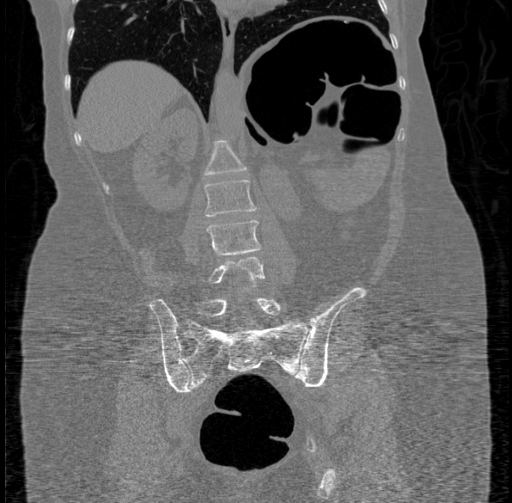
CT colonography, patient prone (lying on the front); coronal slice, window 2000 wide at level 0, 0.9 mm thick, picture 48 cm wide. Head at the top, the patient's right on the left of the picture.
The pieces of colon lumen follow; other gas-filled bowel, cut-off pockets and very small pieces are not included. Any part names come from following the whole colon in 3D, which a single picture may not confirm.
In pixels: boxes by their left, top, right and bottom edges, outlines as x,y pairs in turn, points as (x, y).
The open lumen of the colon shows in 5 places.
1. Loop of colon, across the midline: (l=200, t=375, r=293, b=469); 4.8 cm wide; no fluid.
2. Loop of colon, on the patient's left: outline (330,20,358,22,369,28,391,53,395,80,377,85,365,82,362,74,359,81,338,86,324,71,324,78,318,78,324,83,323,93,313,104,304,102,311,111,307,131,294,131,292,140,284,143,271,137,249,110,246,93,253,65,287,34,313,22); 5.9 cm wide; filled with gas.
3. Loop of colon, on the patient's left: (l=319, t=104, r=337, b=125); 1.3 cm wide; filled with gas.
4. Loop of colon, on the patient's left: (l=340, t=84, r=400, b=143); 4.5 cm wide; gas-filled, no fluid.
5. Loop of colon, on the patient's left: (l=346, t=140, r=369, b=149); 0.9 cm wide; gas-filled, no fluid.